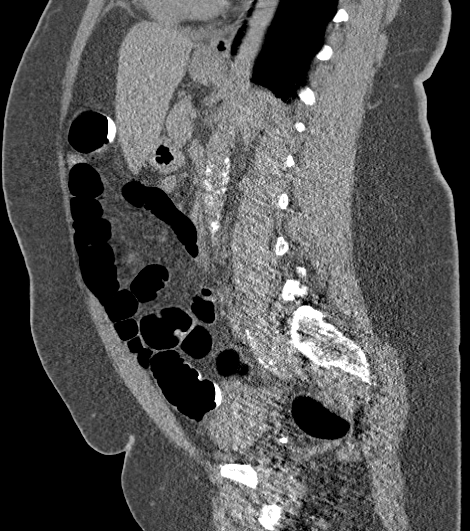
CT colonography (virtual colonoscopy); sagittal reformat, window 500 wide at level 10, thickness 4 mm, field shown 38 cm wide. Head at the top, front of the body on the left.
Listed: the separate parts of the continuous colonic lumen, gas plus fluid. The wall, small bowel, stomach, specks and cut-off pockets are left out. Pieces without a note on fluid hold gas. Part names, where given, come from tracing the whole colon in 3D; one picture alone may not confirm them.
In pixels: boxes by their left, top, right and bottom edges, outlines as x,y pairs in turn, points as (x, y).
Position: supine, as the fluid layers on the back side.
The plane lies 3 cm left of the midline. 6 separate pieces of colon lumen.
1. Colon: (l=69, t=114, r=115, b=151); 2.6 cm wide; about 10% fluid, tagged (1050 HU), up to 8 mm deep, fluid at (l=106, t=119, r=115, b=139).
2. Colon: outline (167,309,175,309,182,312,189,319,190,323,185,330,179,325,171,331,170,335,176,342,173,346,160,348,151,346,142,332,141,321,149,316,156,320,163,319,165,315,164,310); 2.1 cm wide.
3. Colon: outline (169,351,172,351,178,360,181,359,179,363,181,366,186,365,190,371,193,370,197,374,195,377,199,383,207,381,212,384,212,401,215,405,199,416,190,417,172,403,154,375,153,359,159,353); 2.8 cm wide; gas, with bright residue at its wall.
4. Colon: (l=183, t=327, r=209, b=356); 1.8 cm wide.
5. Colon: (l=219, t=352, r=235, b=372); 1.3 cm wide.
6. Colon: outline (299,400,308,400,328,415,345,423,345,431,332,438,314,435,306,431,298,423,294,414,295,403); 2.1 cm wide.